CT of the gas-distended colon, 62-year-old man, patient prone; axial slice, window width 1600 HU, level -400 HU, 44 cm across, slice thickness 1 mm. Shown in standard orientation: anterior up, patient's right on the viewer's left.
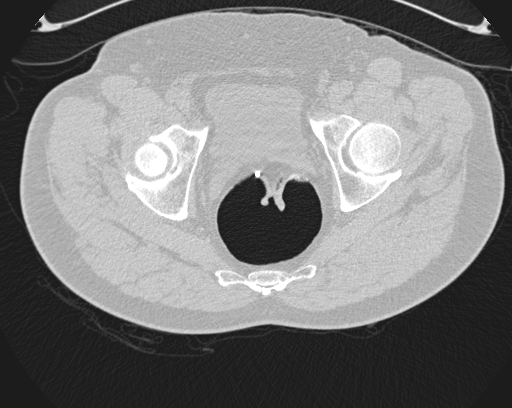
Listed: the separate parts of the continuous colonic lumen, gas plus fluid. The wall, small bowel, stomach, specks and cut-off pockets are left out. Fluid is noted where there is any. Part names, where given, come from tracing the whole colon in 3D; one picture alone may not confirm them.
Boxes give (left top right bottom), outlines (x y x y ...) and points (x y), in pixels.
Level: about 13 cm below the top of the iliac crests. Colon lumen: one piece.
1. Loop of colon, near the midline: (217 174 321 264); 5.1 cm wide; gas-filled; some tagged residue lies along the wall.
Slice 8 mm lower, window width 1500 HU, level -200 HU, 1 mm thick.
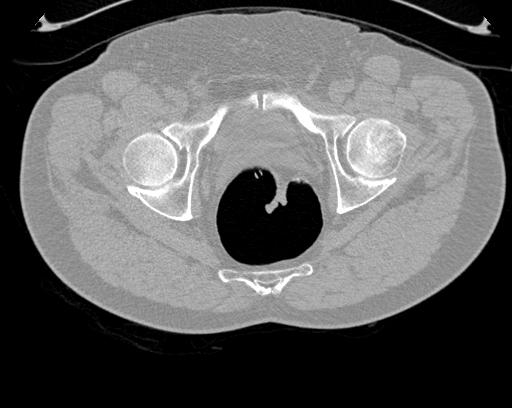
Colon lumen: one piece.
1. Loop of colon, near the midline: (217 169 322 264); 4.8 cm wide.
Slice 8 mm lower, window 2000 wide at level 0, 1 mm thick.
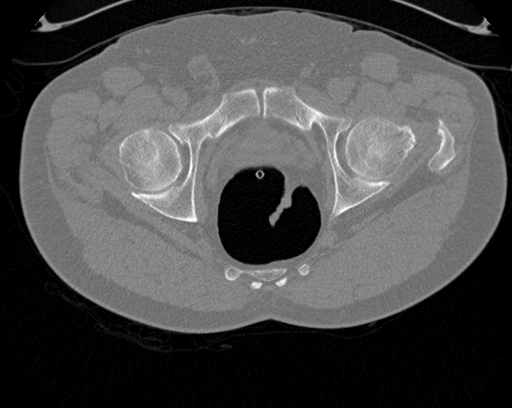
Colon lumen: one piece.
1. Loop of colon, near the midline: (218 168 320 263); 4.5 cm wide.